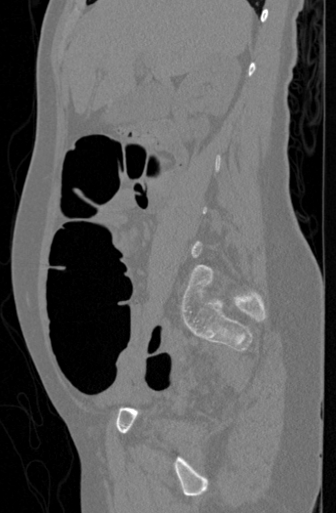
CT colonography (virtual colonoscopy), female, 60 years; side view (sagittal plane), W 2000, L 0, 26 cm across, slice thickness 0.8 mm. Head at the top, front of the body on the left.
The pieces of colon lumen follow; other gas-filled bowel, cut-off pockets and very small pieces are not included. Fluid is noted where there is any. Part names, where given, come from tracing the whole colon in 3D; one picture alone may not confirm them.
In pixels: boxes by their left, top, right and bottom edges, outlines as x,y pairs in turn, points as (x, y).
Position: supine (face up), as the fluid layers on the back side.
The plane lies 4 cm right of the midline. Colon lumen: 4 pieces.
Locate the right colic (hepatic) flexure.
(l=126, t=144, r=145, b=178), 1.5 cm wide; (l=147, t=158, r=157, b=174), 0.7 cm wide.
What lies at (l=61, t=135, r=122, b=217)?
Transverse colon near the right colic (hepatic) flexure, 3.8 cm wide.
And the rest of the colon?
Cecum near the ascending colon, outline (81,221,106,228,111,244,121,254,118,259,125,266,123,274,130,281,131,293,116,304,133,307,156,322,136,332,137,337,128,338,114,362,113,381,95,393,81,391,62,371,52,347,47,309,48,270,66,268,49,261,55,234,65,228,65,223), 6.0 cm wide, 5% of it is fluid, not tagged, about 40 HU, up to 21 mm deep, fluid at (l=130, t=307, r=156, b=337).